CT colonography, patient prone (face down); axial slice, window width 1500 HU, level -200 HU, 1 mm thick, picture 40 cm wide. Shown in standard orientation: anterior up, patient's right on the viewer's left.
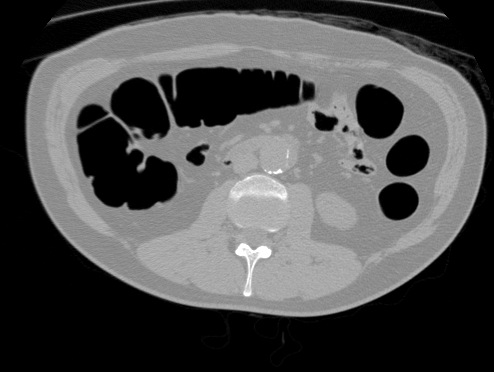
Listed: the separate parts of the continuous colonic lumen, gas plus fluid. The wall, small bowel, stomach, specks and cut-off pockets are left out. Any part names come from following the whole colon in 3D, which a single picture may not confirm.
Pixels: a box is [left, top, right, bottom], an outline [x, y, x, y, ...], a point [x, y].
The slice lies about 7 cm above the iliac crests. 8 separate pieces of colon lumen.
| Part | Side | Place | Width | Content |
| --- | --- | --- | --- | --- |
| ascending colon | on the patient's right | outline [90, 105, 98, 106, 106, 113, 88, 124, 78, 126, 78, 120, 82, 110] | 1.3 cm | filled with gas |
| ascending colon | on the patient's right | outline [108, 118, 128, 135, 124, 151, 128, 155, 133, 150, 142, 154, 135, 167, 138, 173, 146, 168, 147, 159, 152, 156, 173, 166, 176, 180, 170, 197, 145, 208, 130, 208, 127, 201, 114, 206, 97, 196, 95, 177, 86, 175, 83, 168, 78, 135] | 3.7 cm | gas-filled, no fluid |
| transverse colon | on the patient's right | [111, 78, 168, 137] | 3.6 cm | no fluid |
| transverse colon | across the midline | [160, 68, 299, 126] | 4.4 cm | no fluid |
| transverse colon | on the patient's left | [303, 83, 313, 99] | 0.9 cm | gas only |
| transverse colon | on the patient's left | [356, 85, 402, 137] | 3.5 cm | gas-filled, no fluid |
| descending colon | on the patient's left | [379, 183, 417, 219] | 2.8 cm | gas only |
| transverse colon | on the patient's left | [387, 136, 428, 175] | 2.9 cm | filled with gas |
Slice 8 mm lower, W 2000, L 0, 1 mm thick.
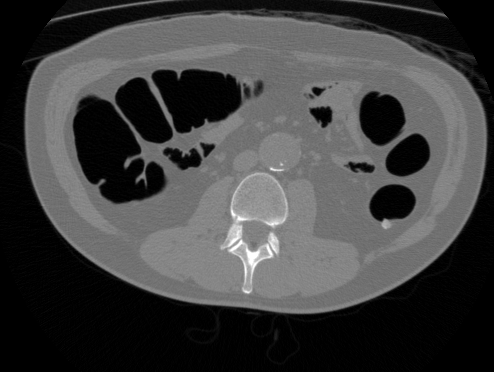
6 separate pieces of colon lumen.
| Part | Side | Place | Width | Content |
| --- | --- | --- | --- | --- |
| ascending colon | on the patient's right | outline [85, 98, 103, 100, 112, 106, 140, 149, 125, 158, 123, 168, 142, 160, 142, 170, 134, 183, 143, 180, 146, 189, 146, 168, 153, 162, 163, 174, 159, 190, 142, 198, 116, 202, 101, 192, 105, 178, 95, 183, 88, 179, 78, 157, 73, 126, 82, 108, 80, 102] | 4.5 cm | filled with gas |
| transverse colon | on the patient's right | outline [136, 78, 145, 81, 170, 127, 171, 136, 162, 142, 145, 139, 117, 103, 118, 90] | 2.7 cm | gas-filled, no fluid |
| transverse colon | on the patient's right | [152, 70, 240, 132] | 3.8 cm | gas-filled, no fluid |
| transverse colon | on the patient's left | [360, 92, 404, 144] | 3.4 cm | no fluid |
| descending colon | on the patient's left | [370, 185, 414, 220] | 2.7 cm | filled with gas |
| transverse colon | on the patient's left | [386, 134, 428, 175] | 2.6 cm | gas-filled, no fluid |
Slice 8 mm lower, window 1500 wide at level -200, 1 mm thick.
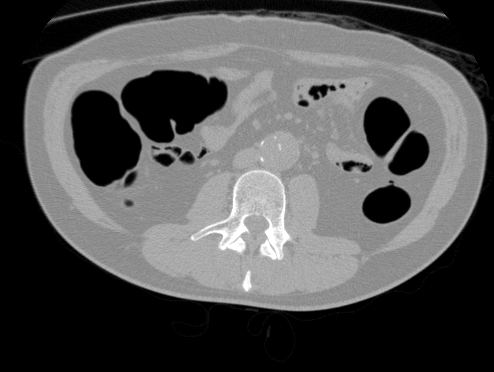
5 separate pieces of colon lumen.
| Part | Side | Place | Width | Content |
| --- | --- | --- | --- | --- |
| ascending colon | on the patient's right | [72, 91, 140, 185] | 4.8 cm | gas only |
| transverse colon | on the patient's right | [122, 71, 226, 141] | 4.0 cm | gas only |
| descending colon | on the patient's left | [363, 185, 409, 222] | 2.7 cm | no fluid |
| transverse colon | on the patient's left | [364, 98, 409, 155] | 3.3 cm | no fluid |
| transverse colon | on the patient's left | outline [411, 132, 421, 134, 424, 137, 428, 150, 426, 158, 422, 164, 416, 168, 402, 174, 394, 173, 389, 168, 389, 165, 393, 161, 406, 137] | 2.2 cm | filled with gas |